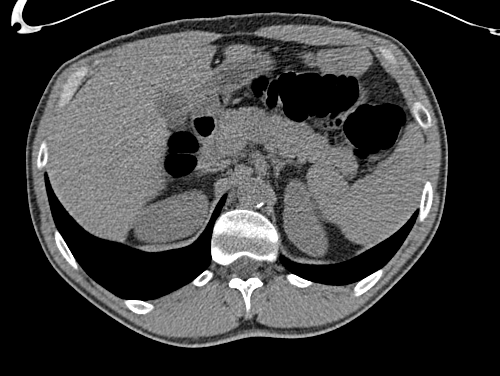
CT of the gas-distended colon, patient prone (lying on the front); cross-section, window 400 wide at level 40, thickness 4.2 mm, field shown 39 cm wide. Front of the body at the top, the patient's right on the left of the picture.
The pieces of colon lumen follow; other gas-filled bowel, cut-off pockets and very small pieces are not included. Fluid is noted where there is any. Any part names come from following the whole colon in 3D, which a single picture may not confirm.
In pixels: boxes by their left, top, right and bottom edges, outlines as x,y pairs in turn, points as (x, y).
Level: about 13 cm above the iliac crests. The open lumen of the colon shows in 5 places.
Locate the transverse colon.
Near the midline, (l=269, t=84, r=276, b=102), 0.6 cm wide; on the patient's left, (l=279, t=73, r=357, b=119), 2.6 cm wide.
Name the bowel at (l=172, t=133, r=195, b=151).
Hepatic flexure, 1.4 cm wide.
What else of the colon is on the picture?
Hepatic flexure, on the patient's right, (l=168, t=155, r=194, b=174), 1.5 cm wide.
Descending colon, on the patient's left, (l=345, t=105, r=398, b=151), 2.3 cm wide.